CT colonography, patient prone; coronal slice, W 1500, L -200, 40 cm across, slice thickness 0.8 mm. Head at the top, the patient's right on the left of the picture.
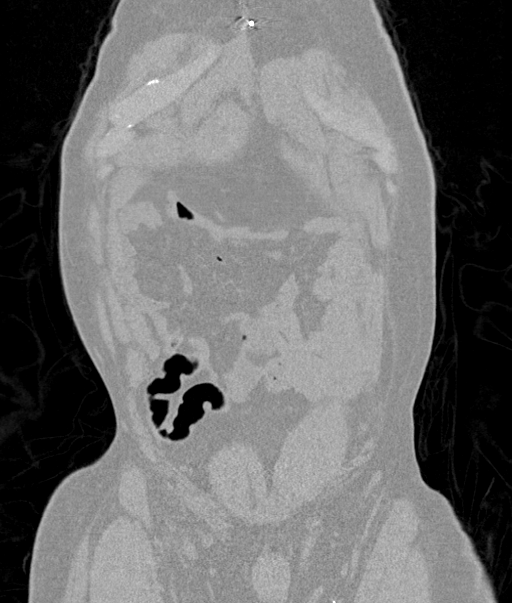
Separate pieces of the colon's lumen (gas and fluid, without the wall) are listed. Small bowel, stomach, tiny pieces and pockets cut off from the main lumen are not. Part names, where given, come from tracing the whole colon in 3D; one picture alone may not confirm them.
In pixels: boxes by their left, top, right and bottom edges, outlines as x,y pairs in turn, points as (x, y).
The open lumen of the colon shows in 3 places.
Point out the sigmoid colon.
On the patient's right, outline (174,355,181,355,190,362,193,365,191,372,186,374,181,372,179,374,179,386,175,390,171,392,150,393,148,391,148,387,156,379,163,379,165,377,167,373,164,369,165,362), 1.4 cm wide, gas-filled, no fluid; on the patient's right, (l=151, t=399, r=167, b=425), 1.2 cm wide, gas only; on the patient's right, outline (200,384,210,384,216,388,221,394,222,402,218,407,213,407,209,400,203,400,201,403,203,413,201,417,187,427,187,434,180,438,171,438,168,435,174,430,174,420,179,413,179,406,184,401,184,394,189,389), 1.7 cm wide, no fluid.